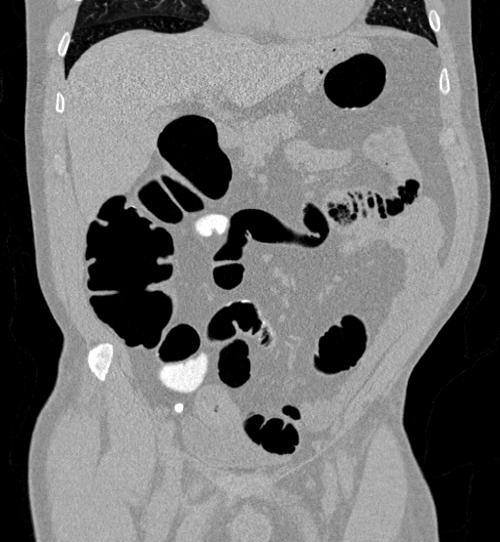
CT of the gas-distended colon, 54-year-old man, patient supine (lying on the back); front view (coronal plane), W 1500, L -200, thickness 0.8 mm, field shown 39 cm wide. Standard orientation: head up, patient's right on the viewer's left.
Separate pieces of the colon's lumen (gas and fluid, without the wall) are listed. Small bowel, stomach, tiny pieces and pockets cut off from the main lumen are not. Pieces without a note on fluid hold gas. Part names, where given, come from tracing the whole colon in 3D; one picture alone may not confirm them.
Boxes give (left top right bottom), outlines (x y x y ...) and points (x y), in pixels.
7 separate pieces of colon lumen.
Cecum, on the patient's right, at (86 196 173 347): 4.8 cm wide. Ascending colon, on the patient's right, at outline (152 181 157 182 181 212 181 218 178 221 172 222 162 220 149 210 140 199 139 192 144 186): 1.8 cm wide. Ascending colon near the hepatic flexure, on the patient's right, at outline (192 115 213 123 218 147 229 162 230 179 225 192 218 198 211 198 199 190 162 156 158 147 160 133 168 124): 4.3 cm wide. Ascending colon near the hepatic flexure, on the patient's right, at outline (163 176 170 178 194 194 201 201 202 208 192 211 186 210 168 188 162 178): 1.4 cm wide. Sigmoid colon, near the midline, at outline (237 302 252 304 256 317 260 322 258 329 252 333 252 325 247 330 243 330 238 322 233 319 231 321 234 328 232 335 223 339 209 336 209 324 217 312): 1.7 cm wide, gas-filled; some tagged residue lies along the wall. Sigmoid colon near the descending colon, on the patient's left, at (315 316 365 372): 3.2 cm wide. Splenic flexure, on the patient's left, at (324 54 384 107): 3.7 cm wide.